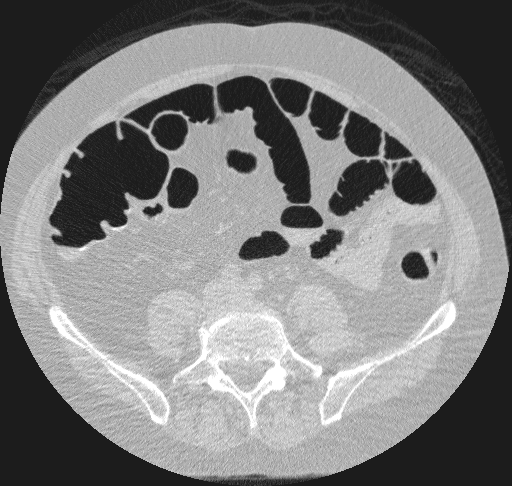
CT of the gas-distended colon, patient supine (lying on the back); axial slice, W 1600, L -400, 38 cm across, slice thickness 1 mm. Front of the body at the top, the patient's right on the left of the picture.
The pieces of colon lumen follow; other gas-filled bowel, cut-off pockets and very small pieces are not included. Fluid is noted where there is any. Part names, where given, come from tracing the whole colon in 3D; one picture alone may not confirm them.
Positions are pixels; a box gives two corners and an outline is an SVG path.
Level: about 2 cm below the iliac crests. The open lumen of the colon shows in 2 places.
Colonic loop, on the patient's right, at outline M113 122L119 141L124 138L120 124L123 122L144 133L151 145L166 156L168 166L163 182L150 198L124 192L127 208L122 213L126 221L114 226L106 219L100 220L102 238L79 246L57 243L52 237L63 235L51 224L50 216L63 197L62 176L67 179L72 173L65 167L73 153L79 159L84 157L78 146L86 137Z: 4.3 cm wide, gas, with bright residue at its wall. Colonic loop, on the patient's left, at x1=402 y1=253 x2=427 y2=277: 1.6 cm wide.